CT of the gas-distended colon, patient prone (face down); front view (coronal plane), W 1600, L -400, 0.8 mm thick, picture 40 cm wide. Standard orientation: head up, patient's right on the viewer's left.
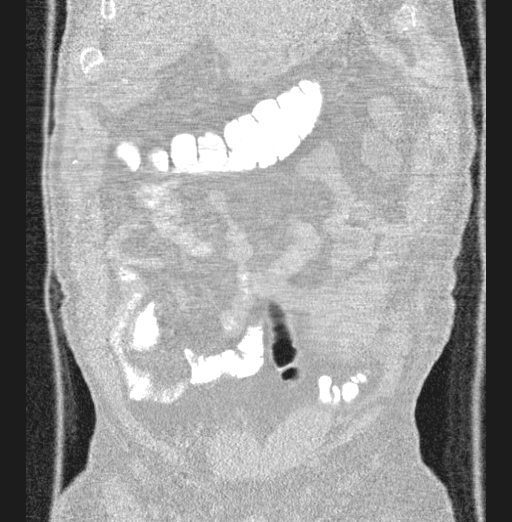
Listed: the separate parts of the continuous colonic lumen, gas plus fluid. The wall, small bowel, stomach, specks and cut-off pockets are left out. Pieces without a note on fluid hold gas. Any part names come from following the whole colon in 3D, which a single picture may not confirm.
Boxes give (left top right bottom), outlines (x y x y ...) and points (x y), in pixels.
The open lumen of the colon shows in 7 places.
| Part | Side | Place | Width | Content |
| --- | --- | --- | --- | --- |
| transverse colon | on the patient's right | outline (122 142 130 142 138 150 141 159 138 166 135 169 132 169 128 166 125 161 116 154 116 150) | 1.5 cm | filled with fluid, contrast-tagged, about 620 HU |
| cecum | on the patient's right | (133 303 159 346) | 1.9 cm | filled with fluid, contrast-tagged, about 1150 HU |
| transverse colon | across the midline | outline (303 81 319 86 319 111 311 130 291 152 272 164 241 170 180 171 171 160 166 170 160 170 147 158 157 150 169 154 173 138 181 134 198 138 211 133 222 137 233 120 257 112 261 102 276 99) | 4.2 cm | filled with fluid, tagged (630 HU) |
| sigmoid colon | near the midline | outline (278 325 281 325 282 327 282 329 280 329 279 331 286 333 282 336 286 339 287 338 290 342 290 346 294 350 291 354 291 359 281 365 277 363 275 359 275 353 273 348 278 339 281 338 279 336 280 333 275 329) | 1.4 cm | gas |
| sigmoid colon | on the patient's left | (283 368 295 379) | 0.6 cm | gas |
| sigmoid colon | on the patient's left | (319 381 339 402) | 1.4 cm | filled with fluid, tagged (660 HU) |
| sigmoid colon | on the patient's left | outline (358 376 362 376 364 380 353 382 357 386 358 390 355 396 351 400 347 401 344 399 341 389 346 383 351 383 352 379) | 1.2 cm | filled with fluid, tagged (670 HU) |